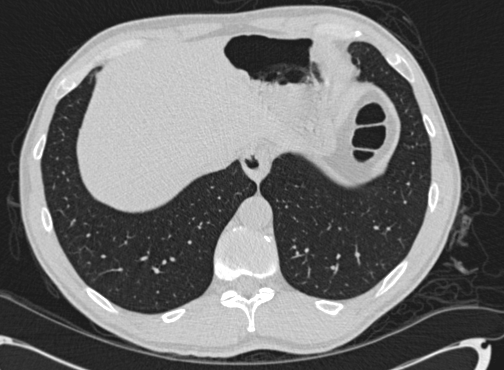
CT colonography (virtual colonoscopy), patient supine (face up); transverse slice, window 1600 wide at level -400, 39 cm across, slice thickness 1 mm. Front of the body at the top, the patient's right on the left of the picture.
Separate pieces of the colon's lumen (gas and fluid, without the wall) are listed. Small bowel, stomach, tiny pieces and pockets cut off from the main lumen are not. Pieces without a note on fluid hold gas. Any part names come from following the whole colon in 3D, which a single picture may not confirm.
Boxes give (left top right bottom), outlines (x y x y ...) and points (x y), in pixels.
Level: about 17 cm above the iliac crests. The open lumen of the colon shows in 3 places.
1. Left colic (splenic) flexure, on the patient's left: (352 126 384 148); 1.6 cm wide.
2. Left colic (splenic) flexure, on the patient's left: (354 151 372 160); 0.7 cm wide.
3. Left colic (splenic) flexure, on the patient's left: (356 103 384 123); 1.5 cm wide.